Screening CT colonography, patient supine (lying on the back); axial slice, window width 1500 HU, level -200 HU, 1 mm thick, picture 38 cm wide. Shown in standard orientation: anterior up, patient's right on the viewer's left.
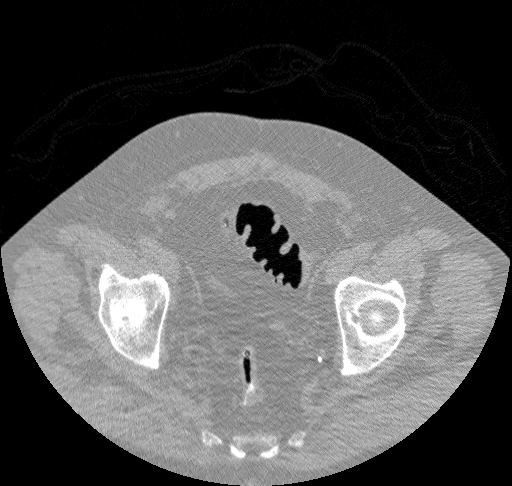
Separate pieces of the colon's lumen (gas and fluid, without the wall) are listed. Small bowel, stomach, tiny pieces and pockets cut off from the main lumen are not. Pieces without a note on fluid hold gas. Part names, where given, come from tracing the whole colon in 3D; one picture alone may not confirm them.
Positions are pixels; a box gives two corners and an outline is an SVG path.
Height: about 14 cm below the top of the iliac crests. Colon lumen: one piece.
Loop of colon, near the midline, at outline M243 204L264 206L269 209L274 222L270 227L272 235L278 232L281 226L286 230L287 238L279 244L280 257L289 253L293 244L297 246L296 259L300 262V273L296 287L289 281L284 283L286 275L282 271L275 275L274 268L265 269L268 263L266 257L255 259L256 246L246 243L252 230L249 223L243 226L241 233L237 231L239 216L237 215Z: 1.8 cm wide.